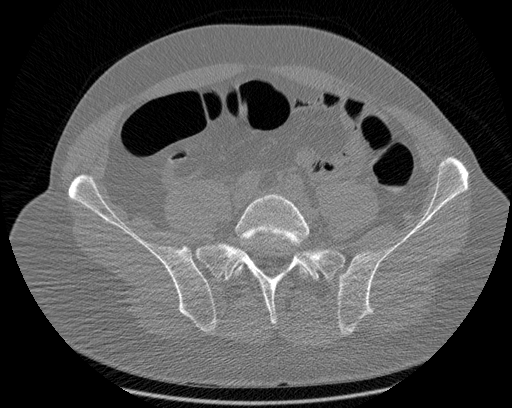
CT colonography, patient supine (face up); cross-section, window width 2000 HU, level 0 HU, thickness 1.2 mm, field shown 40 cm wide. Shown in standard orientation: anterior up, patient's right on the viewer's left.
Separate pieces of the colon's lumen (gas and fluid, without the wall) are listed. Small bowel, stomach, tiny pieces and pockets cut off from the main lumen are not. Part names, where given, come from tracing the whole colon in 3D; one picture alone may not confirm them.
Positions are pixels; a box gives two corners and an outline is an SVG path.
Height: about 5 cm below the top of the iliac crests. Colon lumen: 6 pieces.
Colon, on the patient's right, at x1=121 y1=91 x2=206 y2=155: 3.6 cm wide, gas-filled, no fluid. Colon, on the patient's right, at x1=203 y1=93 x2=220 y2=118: 1.1 cm wide, gas only. Colon, on the patient's right, at x1=227 y1=93 x2=237 y2=114: 0.8 cm wide, gas-filled, no fluid. Colon, near the midline, at x1=240 y1=81 x2=289 y2=129: 3.1 cm wide, filled with gas. Colon, on the patient's left, at x1=362 y1=117 x2=390 y2=149: 1.7 cm wide, no fluid. Colon, on the patient's left, at x1=373 y1=143 x2=412 y2=184: 2.5 cm wide, gas only.